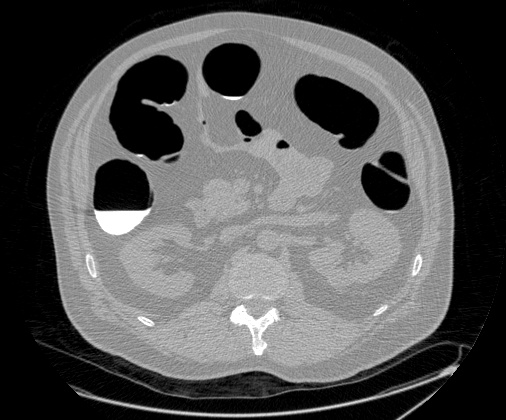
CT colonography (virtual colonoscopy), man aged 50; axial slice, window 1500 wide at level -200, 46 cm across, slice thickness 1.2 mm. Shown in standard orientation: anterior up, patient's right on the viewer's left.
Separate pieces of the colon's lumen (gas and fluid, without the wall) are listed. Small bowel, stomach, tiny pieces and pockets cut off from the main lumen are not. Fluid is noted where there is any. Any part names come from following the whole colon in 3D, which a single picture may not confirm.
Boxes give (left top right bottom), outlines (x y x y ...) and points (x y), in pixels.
Position: supine (face up), as the fluid layers on the back side.
The slice lies about 12 cm above the top of the iliac crests. 6 separate pieces of colon lumen.
Ascending colon near the hepatic flexure, on the patient's right, at (94 159 148 234): 4.9 cm wide, 30% of it is fluid, tagged bright, near 1090 HU, up to 25 mm deep, fluid at (95 208 148 234). Transverse colon, on the patient's right, at (110 56 187 159): 4.4 cm wide, gas, with bright residue at its wall. Transverse colon, near the midline, at (203 43 259 95): 4.7 cm wide, gas, with bright residue at its wall. Transverse colon, on the patient's left, at outline (308 75 337 81 360 93 375 106 377 124 361 145 352 148 341 145 339 141 345 136 342 132 325 129 301 110 295 98 295 87 302 77): 4.4 cm wide. Descending colon, on the patient's left, at (362 164 409 209): 2.9 cm wide. Descending colon, on the patient's left, at outline (389 152 395 152 400 155 404 165 403 166 405 177 388 169 380 162 379 160 383 154): 1.6 cm wide.